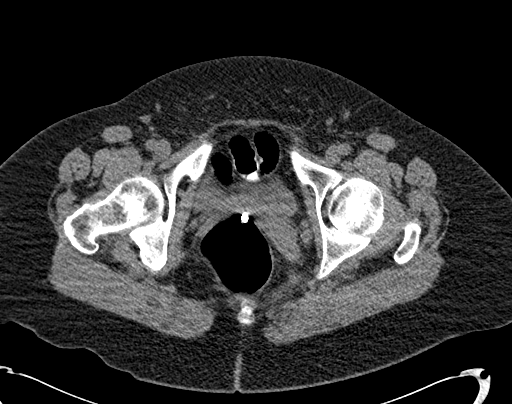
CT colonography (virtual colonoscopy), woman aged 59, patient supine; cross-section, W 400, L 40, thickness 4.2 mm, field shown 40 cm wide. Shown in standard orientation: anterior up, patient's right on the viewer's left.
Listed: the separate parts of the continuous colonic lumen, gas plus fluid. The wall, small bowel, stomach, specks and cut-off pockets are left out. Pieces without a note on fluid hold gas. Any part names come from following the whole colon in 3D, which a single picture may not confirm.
Boxes give (left top right bottom), outlines (x y x y ...) and points (x y), in pixels.
Height: about 15 cm below the top of the iliac crests. One piece of colon lumen.
1. Rectum, near the midline: (204 216 269 290); 4.2 cm wide; gas, with bright residue at its wall.